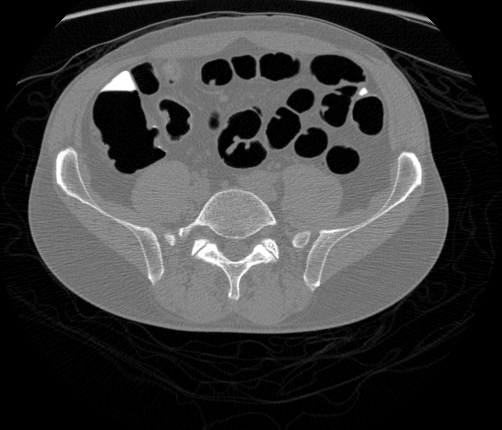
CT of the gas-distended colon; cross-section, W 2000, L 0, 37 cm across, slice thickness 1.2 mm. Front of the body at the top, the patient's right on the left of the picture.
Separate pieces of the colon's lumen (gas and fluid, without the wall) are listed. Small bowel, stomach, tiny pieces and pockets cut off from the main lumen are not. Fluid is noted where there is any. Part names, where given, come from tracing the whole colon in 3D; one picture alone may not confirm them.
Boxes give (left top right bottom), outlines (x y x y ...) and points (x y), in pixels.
The fluid lies against the front wall of the bowel, so the patient is prone.
Level: about 3 cm below the iliac crests. 2 separate pieces of colon lumen.
Cecum, on the patient's right, at outline (122 71 129 73 137 92 145 128 156 130 152 147 164 152 160 158 130 173 116 167 116 160 108 152 110 145 103 140 93 113 100 90): 3.5 cm wide, fluid fills about 10%, tagged (1110 HU), up to 17 mm deep, fluid at (100 71 135 93). Sigmoid-descending junction, on the patient's left, at (353 97 382 134): 2.2 cm wide.